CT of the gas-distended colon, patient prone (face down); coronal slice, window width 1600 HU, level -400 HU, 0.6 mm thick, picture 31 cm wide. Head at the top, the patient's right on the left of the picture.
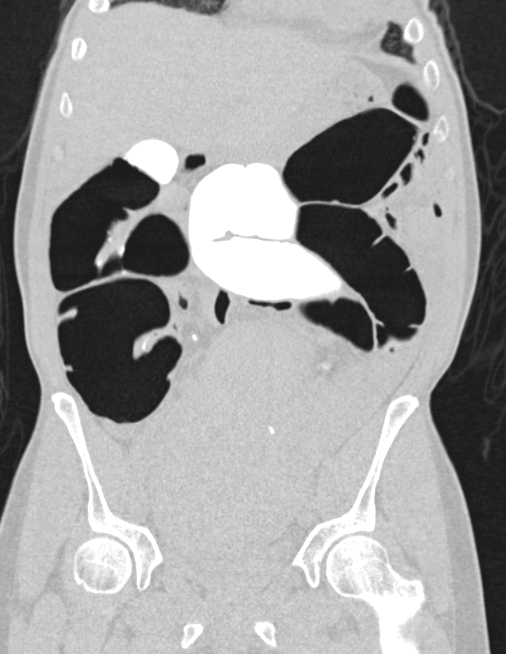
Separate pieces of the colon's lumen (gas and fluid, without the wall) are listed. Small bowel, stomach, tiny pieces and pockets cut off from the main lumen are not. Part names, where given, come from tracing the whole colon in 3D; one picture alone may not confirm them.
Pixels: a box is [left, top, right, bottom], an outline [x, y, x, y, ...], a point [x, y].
Colon lumen: 7 pieces.
1. Colon, on the patient's right: outline [146, 140, 171, 146, 177, 157, 175, 173, 162, 183, 140, 167, 131, 166, 153, 180, 158, 190, 147, 204, 122, 208, 126, 216, 110, 222, 93, 264, 99, 274, 108, 261, 122, 258, 139, 223, 158, 214, 178, 228, 188, 253, 186, 264, 171, 274, 135, 272, 121, 265, 71, 289, 57, 289, 50, 260, 53, 215, 88, 180, 112, 166, 115, 159, 128, 163, 128, 151]; 3.3 cm wide; about 15% fluid, tagged (1380 HU), fluid at [126, 140, 177, 183].
2. Colon, on the patient's right: [58, 279, 180, 422]; 4.2 cm wide; gas-filled, no fluid.
3. Colon, across the midline: outline [255, 163, 273, 168, 281, 187, 288, 192, 294, 206, 291, 234, 286, 238, 266, 238, 230, 229, 215, 240, 259, 240, 268, 247, 301, 247, 338, 279, 339, 285, 334, 289, 303, 297, 253, 298, 221, 286, 194, 260, 188, 219, 195, 189, 220, 167]; 4.1 cm wide; filled with fluid, contrast-tagged, about 820 HU.
4. Colon, on the patient's left: [283, 108, 415, 204]; 4.9 cm wide; filled with gas.
5. Colon, on the patient's left: outline [305, 205, 359, 209, 380, 228, 381, 233, 372, 245, 387, 236, 401, 249, 408, 261, 404, 271, 413, 270, 425, 302, 420, 323, 407, 326, 414, 329, 413, 333, 403, 338, 388, 334, 379, 344, 377, 325, 384, 326, 384, 322, 376, 318, 360, 292, 329, 261, 297, 238, 300, 208]; 3.5 cm wide; gas, with bright residue at its wall.
6. Colon, on the patient's left: outline [338, 299, 358, 303, 366, 312, 371, 322, 372, 345, 370, 349, 361, 348, 343, 334, 335, 332, 328, 325, 316, 323, 305, 314, 304, 308, 309, 303, 333, 304]; 2.1 cm wide; gas only.
7. Colon, on the patient's left: [393, 85, 426, 119]; 1.4 cm wide; gas only.